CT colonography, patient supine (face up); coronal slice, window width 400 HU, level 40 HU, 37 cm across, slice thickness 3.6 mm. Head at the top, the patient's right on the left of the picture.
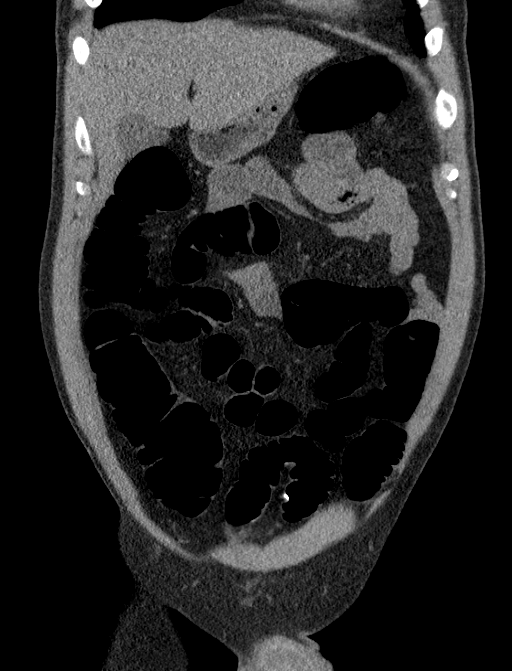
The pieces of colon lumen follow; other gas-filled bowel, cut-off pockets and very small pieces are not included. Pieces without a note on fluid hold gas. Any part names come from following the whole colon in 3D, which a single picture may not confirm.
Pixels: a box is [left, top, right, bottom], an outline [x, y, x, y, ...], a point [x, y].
The open lumen of the colon shows in 8 places.
| Part | Side | Place | Width |
| --- | --- | --- | --- |
| transverse colon near the right colic (hepatic) flexure | on the patient's right | outline [112, 198, 139, 215, 140, 218, 133, 223, 135, 231, 127, 238, 132, 241, 139, 237, 147, 247, 138, 255, 146, 258, 146, 273, 139, 280, 131, 300, 101, 288, 99, 285, 104, 278, 89, 270, 98, 263, 89, 262, 85, 255, 95, 231, 110, 232, 99, 225, 99, 220] | 3.1 cm |
| ascending colon | on the patient's right | [87, 311, 130, 344] | 2.1 cm |
| stretch from the ascending colon to the cecum | on the patient's right | outline [136, 337, 167, 382, 165, 397, 174, 396, 151, 429, 161, 425, 177, 408, 189, 404, 205, 413, 207, 422, 218, 434, 220, 457, 205, 472, 220, 470, 220, 478, 213, 492, 201, 492, 191, 499, 207, 501, 194, 514, 166, 502, 151, 488, 148, 471, 167, 458, 159, 455, 143, 463, 139, 454, 147, 448, 149, 436, 135, 443, 127, 435, 115, 416, 118, 407, 103, 394, 99, 374, 93, 367, 94, 352] | 4.2 cm |
| right colic (hepatic) flexure | on the patient's right | [116, 148, 189, 212] | 3.9 cm |
| transverse colon | on the patient's right | [135, 283, 153, 306] | 0.6 cm |
| sigmoid colon | near the midline | outline [294, 437, 309, 439, 330, 462, 332, 472, 327, 477, 331, 486, 324, 491, 325, 497, 306, 514, 286, 510, 284, 507, 291, 499, 288, 488, 301, 478, 291, 474, 298, 461, 283, 459, 277, 468, 276, 480, 266, 482, 268, 497, 258, 512, 248, 519, 230, 518, 230, 493, 242, 480, 243, 462, 253, 463, 250, 452, 257, 448, 271, 451, 272, 443, 280, 447, 281, 440] | 2.3 cm |
| splenic flexure running into the transverse colon | on the patient's left | [298, 60, 401, 129] | 3.4 cm |
| sigmoid colon | on the patient's left | outline [381, 422, 403, 434, 403, 437, 398, 438, 402, 445, 398, 448, 400, 455, 394, 456, 394, 463, 388, 462, 390, 468, 386, 474, 381, 473, 382, 479, 368, 495, 353, 498, 345, 486, 345, 452, 354, 440, 364, 436, 369, 427] | 3.1 cm |